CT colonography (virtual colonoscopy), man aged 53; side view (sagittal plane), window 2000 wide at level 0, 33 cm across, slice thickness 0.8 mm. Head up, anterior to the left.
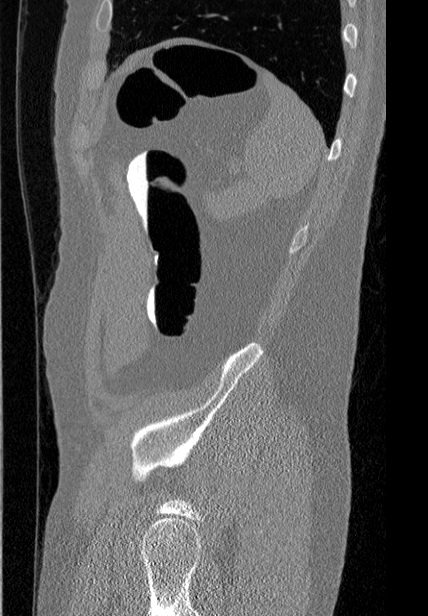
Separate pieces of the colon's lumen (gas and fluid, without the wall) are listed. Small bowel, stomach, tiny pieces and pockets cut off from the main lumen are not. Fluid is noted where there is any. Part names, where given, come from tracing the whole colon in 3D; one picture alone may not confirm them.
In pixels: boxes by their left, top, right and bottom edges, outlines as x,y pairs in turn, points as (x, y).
The fluid lies against the anterior wall of the bowel, so the patient is prone (face down).
The plane lies 11 cm left of the midline. The open lumen of the colon shows in 3 places.
| Part | Place | Width | Content |
| --- | --- | --- | --- |
| colonic loop | (l=117, t=68, r=184, b=127) | 3.4 cm | gas |
| colonic loop | outline (145,151,162,151,181,163,185,176,179,185,162,174,150,180,148,186,182,195,197,226,199,277,189,284,195,290,193,310,184,316,186,321,179,335,162,333,147,312,149,291,160,281,155,278,158,266,150,247,153,242,136,210,127,180,130,162) | 3.8 cm | 20% of it is fluid, contrast-tagged, about 1200 HU, up to 18 mm deep, fluid at (l=127, t=151, r=149, b=232), (l=151, t=249, r=158, b=265) and (l=147, t=286, r=157, b=325) |
| colonic loop | (l=153, t=45, r=255, b=96) | 3.6 cm | gas |